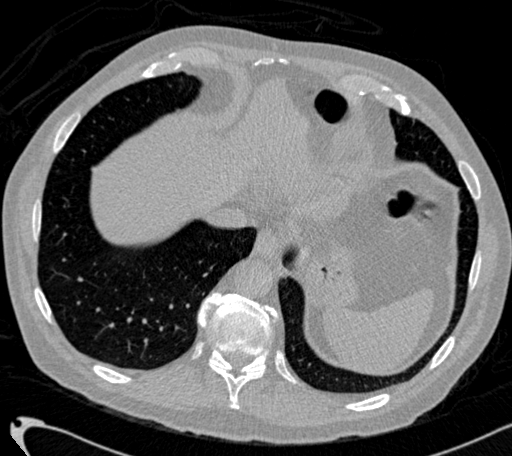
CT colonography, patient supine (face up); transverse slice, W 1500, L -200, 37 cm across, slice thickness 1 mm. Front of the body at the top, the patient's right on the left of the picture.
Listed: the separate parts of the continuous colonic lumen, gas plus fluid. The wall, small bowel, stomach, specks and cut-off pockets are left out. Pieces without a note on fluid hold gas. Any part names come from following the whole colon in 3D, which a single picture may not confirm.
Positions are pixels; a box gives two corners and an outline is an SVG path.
Level: about 18 cm above the iliac crests. Colon lumen: 2 pieces.
1. Transverse colon, on the patient's left: x1=315 y1=90 x2=346 y2=122; 1.9 cm wide.
2. Splenic flexure, on the patient's left: outline M401 191L407 192L411 195L413 197V202L404 214L394 216L390 212L388 203L392 200L396 201L398 199V194Z; 1.1 cm wide.